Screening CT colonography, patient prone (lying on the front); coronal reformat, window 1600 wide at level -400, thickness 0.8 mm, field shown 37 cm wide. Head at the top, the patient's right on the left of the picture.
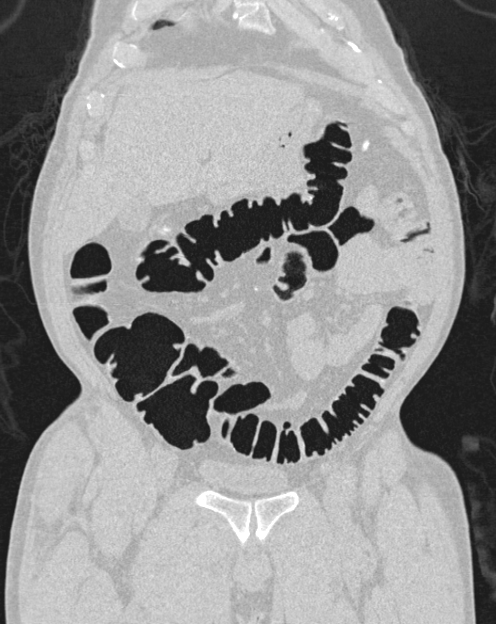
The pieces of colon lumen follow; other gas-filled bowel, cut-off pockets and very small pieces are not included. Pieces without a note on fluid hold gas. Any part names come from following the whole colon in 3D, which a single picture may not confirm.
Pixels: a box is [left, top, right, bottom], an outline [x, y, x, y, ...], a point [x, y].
9 separate pieces of colon lumen.
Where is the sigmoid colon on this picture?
Near the midline, [231, 414, 257, 454], 1.6 cm wide; near the midline, [253, 421, 275, 460], 1.2 cm wide; on the patient's left, [277, 431, 299, 463], 1.4 cm wide; on the patient's left, outline [359, 374, 376, 382, 383, 390, 380, 395, 372, 394, 373, 408, 360, 402, 359, 405, 368, 414, 365, 416, 357, 413, 362, 421, 354, 418, 351, 421, 356, 426, 348, 430, 350, 434, 344, 432, 341, 440, 334, 436, 335, 443, 332, 441, 330, 448, 325, 447, 322, 454, 314, 449, 308, 456, 301, 427, 314, 418, 327, 435, 329, 428, 323, 414, 326, 411, 337, 417, 333, 403, 338, 401, 340, 396, 347, 394, 348, 386, 355, 386, 352, 380], 1.8 cm wide; on the patient's left, outline [374, 354, 385, 356, 392, 359, 393, 367, 391, 369, 383, 366, 380, 367, 384, 372, 388, 374, 386, 377, 379, 376, 376, 373, 362, 368, 364, 365, 370, 363, 369, 359, 371, 355], 1.0 cm wide; on the patient's left, outline [394, 307, 410, 310, 417, 320, 415, 328, 419, 333, 411, 332, 409, 334, 409, 337, 414, 339, 412, 344, 397, 348, 403, 356, 393, 349, 380, 344, 380, 342, 384, 342, 381, 336, 382, 331, 389, 324, 387, 322, 389, 311], 2.1 cm wide.
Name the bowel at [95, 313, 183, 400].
Upper cecum or lowest ascending colon, 4.2 cm wide.
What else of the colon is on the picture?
Transverse colon, across the midline, outline [337, 123, 345, 125, 337, 124, 350, 145, 329, 143, 351, 156, 330, 163, 346, 175, 336, 179, 342, 189, 329, 221, 296, 229, 282, 218, 279, 236, 260, 237, 231, 260, 215, 249, 216, 264, 204, 259, 212, 278, 195, 270, 201, 289, 143, 287, 150, 276, 138, 278, 136, 272, 150, 243, 165, 241, 153, 253, 174, 247, 177, 252, 168, 258, 189, 268, 177, 237, 195, 243, 185, 227, 204, 215, 211, 215, 217, 228, 221, 213, 233, 217, 232, 206, 243, 199, 250, 209, 266, 197, 279, 206, 296, 194, 310, 206, 315, 195, 309, 191, 319, 189, 307, 184, 316, 174, 305, 168, 311, 159, 304, 147], 2.7 cm wide.
Cecum, on the patient's right, outline [187, 375, 194, 378, 189, 388, 192, 395, 205, 381, 214, 382, 217, 388, 208, 399, 204, 416, 209, 435, 200, 442, 195, 437, 190, 447, 181, 448, 169, 443, 153, 422, 147, 422, 144, 419, 146, 411, 138, 410, 137, 404], 3.8 cm wide.